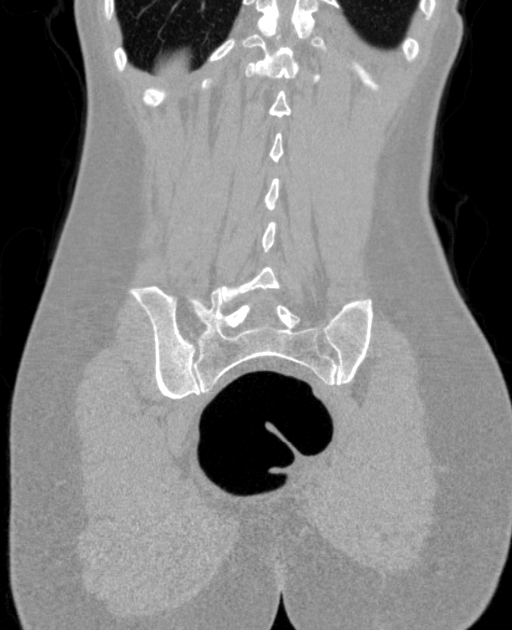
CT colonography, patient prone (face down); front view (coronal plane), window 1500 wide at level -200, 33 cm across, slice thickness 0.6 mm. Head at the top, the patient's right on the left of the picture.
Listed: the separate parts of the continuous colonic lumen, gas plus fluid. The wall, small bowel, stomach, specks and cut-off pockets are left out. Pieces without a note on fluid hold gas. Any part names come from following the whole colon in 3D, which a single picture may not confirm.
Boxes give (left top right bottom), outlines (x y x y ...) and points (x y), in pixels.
Colon lumen: one piece.
1. Rectum near the sigmoid colon, across the midline: (198 371 331 495); 4.7 cm wide.